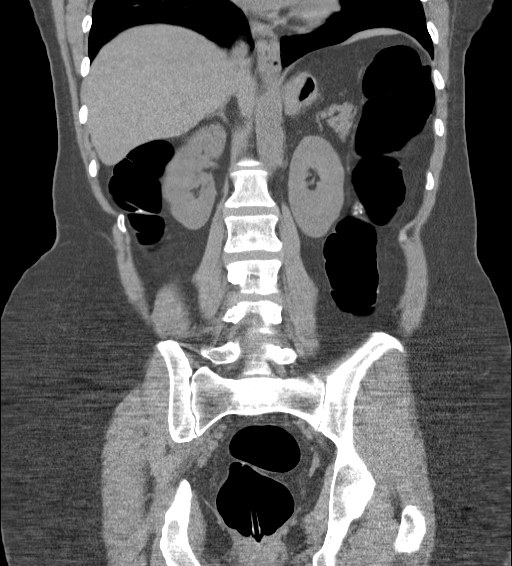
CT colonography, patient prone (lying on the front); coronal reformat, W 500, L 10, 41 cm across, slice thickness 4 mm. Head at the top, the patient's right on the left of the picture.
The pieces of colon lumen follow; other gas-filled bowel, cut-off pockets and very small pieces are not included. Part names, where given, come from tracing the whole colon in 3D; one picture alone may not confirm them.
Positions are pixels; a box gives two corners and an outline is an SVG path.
7 separate pieces of colon lumen.
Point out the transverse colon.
On the patient's left, x1=355 y1=158 x2=403 y2=221, 3.5 cm wide, gas-filled, no fluid.
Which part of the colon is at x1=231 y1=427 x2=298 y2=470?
Rectosigmoid region, 3.3 cm wide, gas-filled, no fluid.
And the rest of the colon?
Hepatic flexure running into the ascending colon, on the patient's right, outline M155 141L167 143L171 153L162 164L160 172L153 175L158 184L159 207L157 211H150L126 198L113 195L110 183L116 176L115 167L124 159L142 167V164L128 155L136 148Z, 2.9 cm wide, gas only.
Ascending colon near the cecum, on the patient's right, x1=130 y1=215 x2=162 y2=242, 1.5 cm wide, gas only.
Rectum, near the midline, outline M234 463L243 467L245 465L260 476L280 484L290 495L292 511L272 532L262 531L251 481L245 474L243 488L246 491L249 534L229 526L220 513L217 499L231 475Z, 2.9 cm wide, gas-filled, no fluid.
Descending colon, on the patient's left, x1=325 y1=220 x2=377 y2=311, 3.9 cm wide, no fluid.
Descending colon running into the left colic (splenic) flexure, on the patient's left, x1=357 y1=46 x2=433 y2=151, 3.7 cm wide, gas-filled, no fluid.